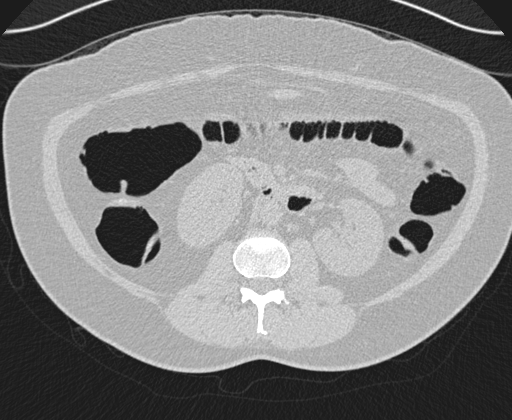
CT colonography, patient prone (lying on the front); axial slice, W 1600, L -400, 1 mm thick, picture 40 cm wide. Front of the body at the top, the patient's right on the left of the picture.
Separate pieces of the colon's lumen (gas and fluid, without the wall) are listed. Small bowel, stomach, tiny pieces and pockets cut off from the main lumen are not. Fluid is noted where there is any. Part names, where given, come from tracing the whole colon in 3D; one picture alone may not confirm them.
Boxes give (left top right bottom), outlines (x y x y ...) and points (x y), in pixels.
Height: about 8 cm above the top of the iliac crests. Colon lumen: 7 pieces.
1. Transverse colon, on the patient's right: (80 123 200 195); 4.5 cm wide.
2. Ascending colon, on the patient's right: (96 207 157 266); 3.9 cm wide.
3. Ascending colon near the hepatic flexure, on the patient's right: (146 242 159 261); 0.5 cm wide.
4. Transverse colon, across the midline: outline (270 102 277 113 285 107 297 108 315 118 377 112 380 123 401 130 401 140 394 146 378 145 371 140 372 130 358 139 355 129 344 137 346 123 340 122 337 135 327 137 325 123 321 137 317 131 304 141 302 133 294 138 291 125 278 119 233 122 238 135 231 142 225 141 219 123 221 139 206 138 203 128 214 121 211 114 220 119 264 119 275 112); 1.8 cm wide; part gas, part fluid.
5. Descending colon, on the patient's left: (389 238 408 254); 0.8 cm wide.
6. Descending colon, on the patient's left: outline (413 220 426 223 430 227 432 232 431 237 426 244 426 247 420 252 408 238 400 233 400 228 407 222); 1.8 cm wide.
7. Transverse colon, on the patient's left: (410 174 464 214); 2.5 cm wide.